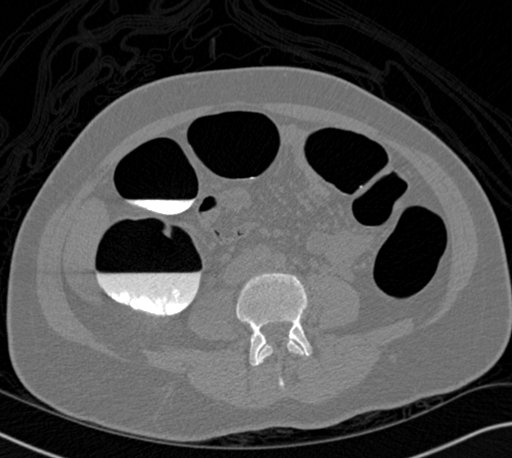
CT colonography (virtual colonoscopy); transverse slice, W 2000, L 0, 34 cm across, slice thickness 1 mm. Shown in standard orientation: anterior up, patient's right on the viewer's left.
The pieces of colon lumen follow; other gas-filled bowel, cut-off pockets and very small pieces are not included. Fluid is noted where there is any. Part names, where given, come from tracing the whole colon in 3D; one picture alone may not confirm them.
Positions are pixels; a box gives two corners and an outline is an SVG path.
Position: supine, as the fluid layers on the posterior side.
Level: about 2 cm above the top of the iliac crests. 6 separate pieces of colon lumen.
| Part | Side | Place | Width | Content |
| --- | --- | --- | --- | --- |
| ascending colon | on the patient's right | x1=96 y1=219 x2=200 y2=315 | 5.4 cm | fluid fills about 45%, tagged bright, near 730 HU, up to 31 mm deep, fluid at x1=97 y1=270 x2=200 y2=315 |
| transverse colon | on the patient's right | x1=114 y1=138 x2=197 y2=214 | 4.5 cm | 15% of it is fluid, tagged bright, near 1500 HU, up to 11 mm deep, fluid at x1=129 y1=198 x2=193 y2=214 |
| transverse colon | on the patient's right | x1=188 y1=112 x2=278 y2=177 | 4.4 cm | gas |
| transverse colon | on the patient's left | x1=305 y1=128 x2=387 y2=193 | 3.7 cm | gas |
| transverse colon | on the patient's left | outline M391 173L401 179L406 184V188L393 201L389 215L379 224L372 225L360 222L354 215L353 202L375 183Z | 2.2 cm | gas |
| descending colon | on the patient's left | x1=374 y1=206 x2=446 y2=297 | 3.9 cm | gas |